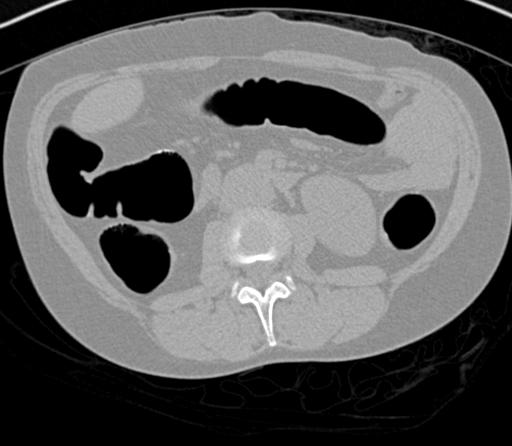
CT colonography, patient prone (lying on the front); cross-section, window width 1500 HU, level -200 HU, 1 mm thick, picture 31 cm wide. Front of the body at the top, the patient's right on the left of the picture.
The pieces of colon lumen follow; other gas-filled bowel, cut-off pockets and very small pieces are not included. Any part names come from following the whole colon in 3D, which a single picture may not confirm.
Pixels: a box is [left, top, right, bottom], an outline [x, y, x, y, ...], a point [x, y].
Level: about 6 cm above the top of the iliac crests. 4 separate pieces of colon lumen.
1. Transverse colon near the right colic (hepatic) flexure, on the patient's right: outline [58, 128, 100, 149, 101, 158, 96, 166, 90, 171, 78, 171, 90, 185, 108, 172, 154, 155, 175, 153, 189, 171, 191, 209, 175, 221, 131, 218, 123, 214, 119, 200, 115, 216, 96, 216, 93, 202, 82, 216, 70, 213, 55, 196, 47, 168, 48, 145]; 3.8 cm wide; gas-filled, no fluid.
2. Ascending colon near the right colic (hepatic) flexure, on the patient's right: [100, 225, 169, 292]; 3.2 cm wide; no fluid.
3. Transverse colon, near the midline: outline [262, 78, 277, 84, 289, 81, 321, 87, 349, 97, 380, 119, 383, 136, 376, 142, 357, 143, 305, 126, 274, 123, 268, 117, 261, 123, 237, 125, 207, 108, 218, 92, 225, 92, 234, 84, 241, 88, 249, 80, 257, 83]; 2.8 cm wide; gas-filled, no fluid.
4. Descending colon, on the patient's left: [384, 195, 434, 248]; 2.6 cm wide; filled with gas.